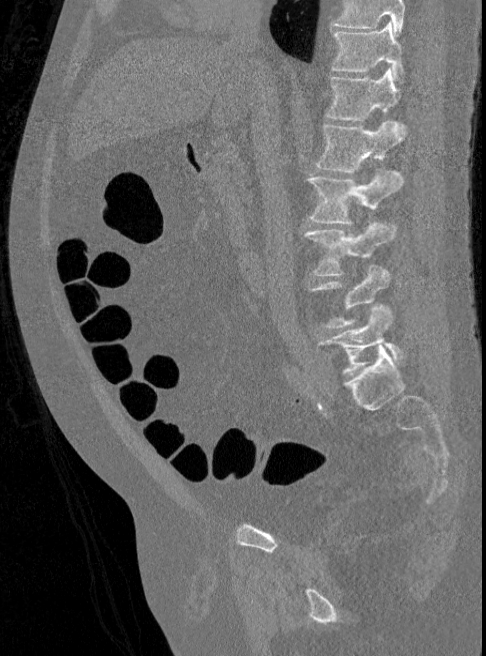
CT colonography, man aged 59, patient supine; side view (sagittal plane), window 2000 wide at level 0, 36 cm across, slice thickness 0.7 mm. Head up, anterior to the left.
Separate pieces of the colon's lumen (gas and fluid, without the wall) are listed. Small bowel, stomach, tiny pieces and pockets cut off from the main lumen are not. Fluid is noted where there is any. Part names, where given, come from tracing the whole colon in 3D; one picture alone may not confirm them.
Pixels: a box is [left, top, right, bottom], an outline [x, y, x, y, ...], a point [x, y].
The plane lies 3 cm right of the midline. The open lumen of the colon shows in 3 places.
| Part | Place | Width |
| --- | --- | --- |
| colonic loop | [104, 173, 162, 243] | 3.6 cm |
| colonic loop | [213, 429, 254, 478] | 2.7 cm |
| colonic loop | [264, 443, 323, 484] | 2.8 cm |